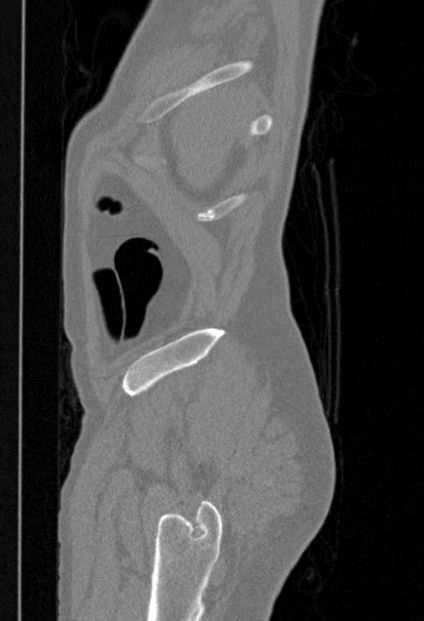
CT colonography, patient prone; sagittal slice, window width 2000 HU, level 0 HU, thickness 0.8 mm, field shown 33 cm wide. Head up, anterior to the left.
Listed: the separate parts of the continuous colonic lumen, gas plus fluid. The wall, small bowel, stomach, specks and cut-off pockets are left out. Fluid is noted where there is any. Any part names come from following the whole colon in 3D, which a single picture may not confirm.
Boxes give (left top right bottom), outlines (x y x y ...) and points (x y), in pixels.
The plane lies 16 cm right of the midline. Colon lumen: one piece.
1. Transverse colon: (98 198 120 212); 0.8 cm wide.